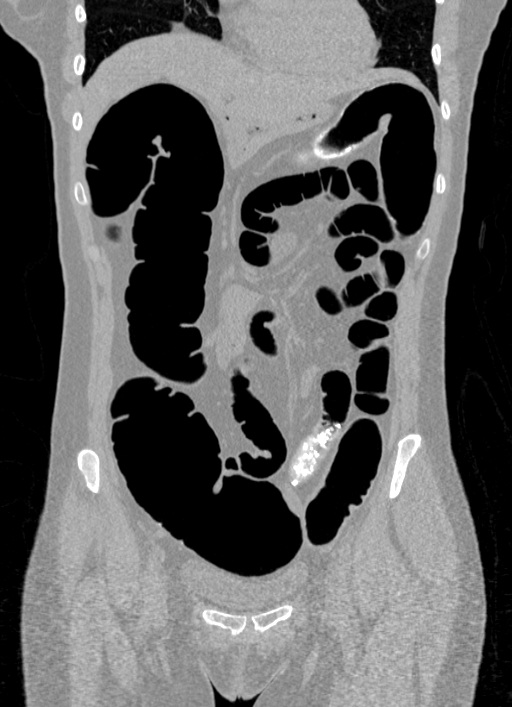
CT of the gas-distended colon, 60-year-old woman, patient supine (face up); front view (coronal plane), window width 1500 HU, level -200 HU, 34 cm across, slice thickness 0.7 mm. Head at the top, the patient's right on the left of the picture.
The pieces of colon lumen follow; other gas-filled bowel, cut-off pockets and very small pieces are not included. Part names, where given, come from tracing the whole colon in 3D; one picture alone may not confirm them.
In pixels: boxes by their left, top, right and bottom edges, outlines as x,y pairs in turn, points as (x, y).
The open lumen of the colon shows in 4 places.
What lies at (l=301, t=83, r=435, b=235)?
Descending colon running into the splenic flexure, 3.7 cm wide, fluid fills about 5%, tagged (280 HU), fluid at (l=301, t=134, r=357, b=158).
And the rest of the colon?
Stretch from the transverse colon to the ascending colon, on the patient's right, outline (161,83,199,102,222,158,216,204,200,212,211,224,202,252,207,257,203,306,194,322,178,325,200,334,199,347,188,356,200,354,204,369,192,381,171,379,136,355,125,300,133,269,145,262,135,256,136,214,147,208,142,200,155,183,157,159,171,152,157,133,150,140,157,153,146,155,148,181,125,210,111,216,94,211,86,176,87,168,99,169,86,160,99,121,126,96), 4.8 cm wide, gas only.
Stretch from the ascending colon to the cecum, on the patient's right, outline (142,377,153,380,156,392,170,388,169,398,176,393,186,395,193,405,186,416,199,413,211,428,220,459,220,472,211,488,213,494,221,491,224,476,234,475,268,482,278,490,288,510,298,518,300,528,301,542,288,562,258,575,243,575,219,567,188,547,182,538,173,536,135,499,119,467,112,439,114,424,130,414,113,417,111,407,126,382), 6.3 cm wide, filled with gas.
Sigmoid colon near the descending colon, on the patient's left, outline (362,419,373,421,380,438,375,474,365,493,359,495,361,501,348,503,348,514,342,518,335,535,327,542,313,543,308,536,307,508,326,486,342,438), 2.8 cm wide, gas-filled, no fluid.